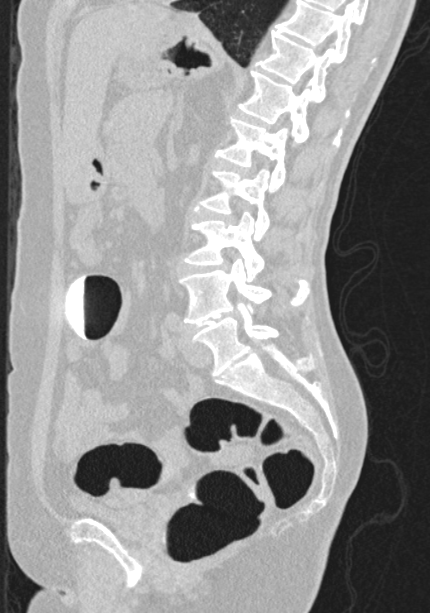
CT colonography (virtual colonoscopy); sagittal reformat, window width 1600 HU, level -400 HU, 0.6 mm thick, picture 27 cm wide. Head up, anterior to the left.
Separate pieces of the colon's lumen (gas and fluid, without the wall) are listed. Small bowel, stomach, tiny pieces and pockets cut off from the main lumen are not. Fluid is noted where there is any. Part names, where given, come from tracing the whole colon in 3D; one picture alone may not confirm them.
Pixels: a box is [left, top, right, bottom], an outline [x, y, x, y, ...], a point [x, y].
The fluid lies against the anterior wall of the bowel, so the patient is prone (face down).
The plane lies 1 cm left of the midline. The open lumen of the colon shows in 6 places.
Transverse colon at [65, 276, 120, 338]: 3.3 cm wide, fluid fills about 35%, tagged bright, near 1050 HU, up to 16 mm deep, fluid at [65, 277, 89, 338]. Sigmoid colon at [75, 444, 160, 496]: 2.6 cm wide. Rectum at outline [213, 471, 236, 475, 263, 503, 256, 516, 258, 525, 251, 534, 234, 539, 213, 553, 186, 561, 174, 559, 163, 548, 162, 532, 165, 528, 169, 530, 169, 522, 180, 508, 203, 505, 197, 494, 198, 483]: 3.5 cm wide, almost all gas. Sigmoid colon at [186, 398, 260, 450]: 2.5 cm wide. Sigmoid colon at [261, 420, 281, 443]: 1.0 cm wide. Upper rectum or lowest sigmoid colon at [263, 450, 313, 507]: 2.8 cm wide.